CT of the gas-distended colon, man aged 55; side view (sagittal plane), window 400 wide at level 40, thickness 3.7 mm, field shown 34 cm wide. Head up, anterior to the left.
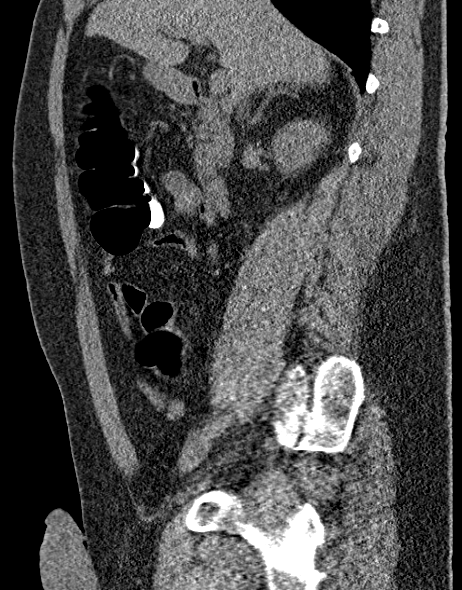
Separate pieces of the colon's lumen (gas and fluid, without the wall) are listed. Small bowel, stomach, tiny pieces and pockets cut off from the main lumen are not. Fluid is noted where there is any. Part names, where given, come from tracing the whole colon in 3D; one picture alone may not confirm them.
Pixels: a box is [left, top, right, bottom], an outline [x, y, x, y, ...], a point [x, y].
Patient supine (face up): fluid settles along the back wall.
The plane lies 5 cm right of the midline. Colon lumen: 2 pieces.
1. Transverse colon near the hepatic flexure: outline [103, 111, 113, 116, 132, 148, 128, 164, 135, 168, 125, 177, 145, 184, 147, 191, 141, 190, 139, 195, 153, 200, 162, 212, 159, 226, 144, 226, 134, 246, 122, 254, 108, 250, 97, 240, 91, 222, 100, 211, 147, 208, 148, 202, 125, 200, 97, 206, 81, 188, 81, 176, 99, 169, 95, 165, 80, 165, 77, 154, 83, 146, 81, 138, 102, 128, 89, 123, 103, 115]; 3.0 cm wide; about 5% fluid, contrast-tagged, about 800 HU, up to 13 mm deep, fluid at [142, 184, 147, 192] and [146, 200, 162, 226].
2. Cecum: [138, 334, 177, 371]; 2.0 cm wide.